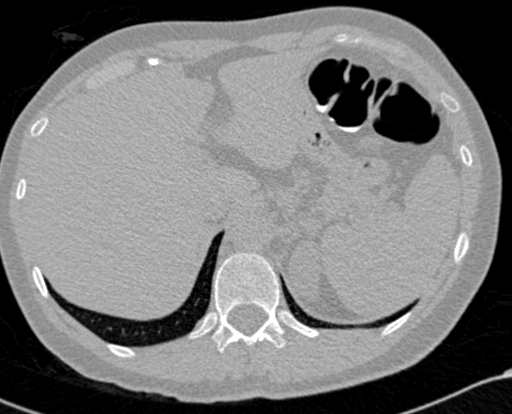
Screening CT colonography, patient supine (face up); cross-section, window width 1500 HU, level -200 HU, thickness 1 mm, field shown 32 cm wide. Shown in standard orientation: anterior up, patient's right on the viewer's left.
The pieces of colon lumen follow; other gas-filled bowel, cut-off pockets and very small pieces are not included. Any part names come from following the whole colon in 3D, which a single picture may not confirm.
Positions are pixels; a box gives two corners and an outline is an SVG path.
The slice lies about 15 cm above the iliac crests. The open lumen of the colon shows in 3 places.
1. Splenic flexure, on the patient's left: outline M326 60L338 63L347 61L342 72L345 84L350 81L352 66L367 71L368 76L359 88L362 91L373 81L371 92L366 98V115L361 123L341 125L329 114L340 96L339 91L327 98L324 110L317 107L319 102L310 88L309 80L315 69Z; 2.0 cm wide; under 5% fluid, tagged (640 HU), up to 5 mm deep, fluid at x1=317 y1=103 x2=326 y2=110.
2. Splenic flexure, on the patient's left: x1=374 y1=83 x2=438 y2=142; 3.0 cm wide; no fluid.
3. Splenic flexure, on the patient's left: x1=375 y1=79 x2=390 y2=101; 0.6 cm wide; gas-filled, no fluid.